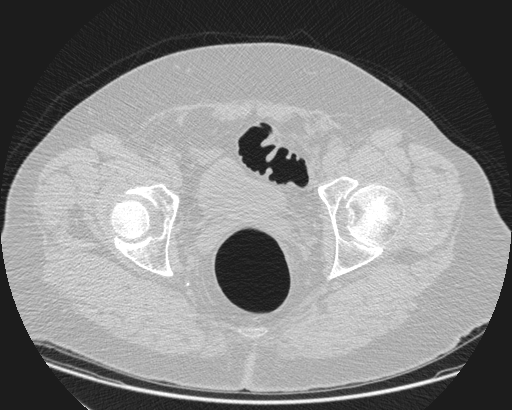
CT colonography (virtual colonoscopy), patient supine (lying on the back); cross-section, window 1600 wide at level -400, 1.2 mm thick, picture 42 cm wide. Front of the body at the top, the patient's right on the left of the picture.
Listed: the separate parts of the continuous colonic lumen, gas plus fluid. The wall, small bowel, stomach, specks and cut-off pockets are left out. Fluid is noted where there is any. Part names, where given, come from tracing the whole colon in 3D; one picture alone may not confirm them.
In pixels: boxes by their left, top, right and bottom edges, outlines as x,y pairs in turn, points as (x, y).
The slice lies about 16 cm below the top of the iliac crests. 2 separate pieces of colon lumen.
1. Rectum, near the midline: (l=215, t=230, r=289, b=311); 5.7 cm wide.
2. Sigmoid colon, near the midline: outline (262,123,269,126,270,130,259,145,262,148,274,146,265,155,264,160,268,163,280,148,286,149,287,153,284,156,286,160,289,160,294,154,296,161,300,159,304,161,307,175,304,185,301,186,290,179,285,182,277,182,269,178,273,173,270,166,261,173,258,169,253,170,243,161,243,156,239,153,239,140,250,128,263,128); 1.8 cm wide.
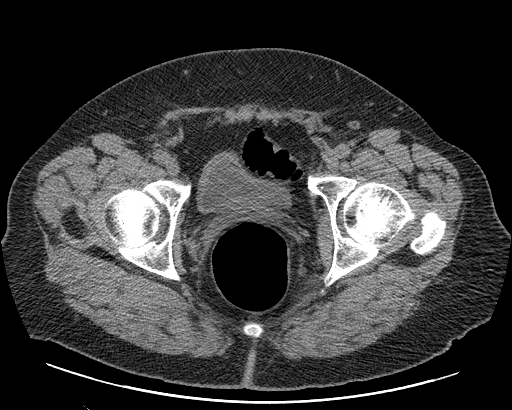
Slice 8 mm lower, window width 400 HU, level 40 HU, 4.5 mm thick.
2 separate pieces of colon lumen.
1. Rectum, near the midline: (l=213, t=226, r=285, b=308); 5.9 cm wide.
2. Sigmoid colon, near the midline: outline (254,137,269,143,270,152,273,155,278,153,284,153,286,155,287,161,294,165,288,175,277,175,269,168,260,172,257,167,251,167,247,161,246,146,247,142); 2.1 cm wide.
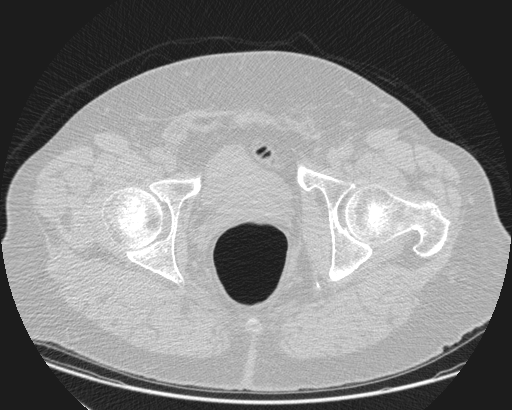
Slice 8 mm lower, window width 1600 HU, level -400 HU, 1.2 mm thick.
Colon lumen: one piece.
1. Rectum, near the midline: (l=214, t=224, r=286, b=303); 5.6 cm wide.